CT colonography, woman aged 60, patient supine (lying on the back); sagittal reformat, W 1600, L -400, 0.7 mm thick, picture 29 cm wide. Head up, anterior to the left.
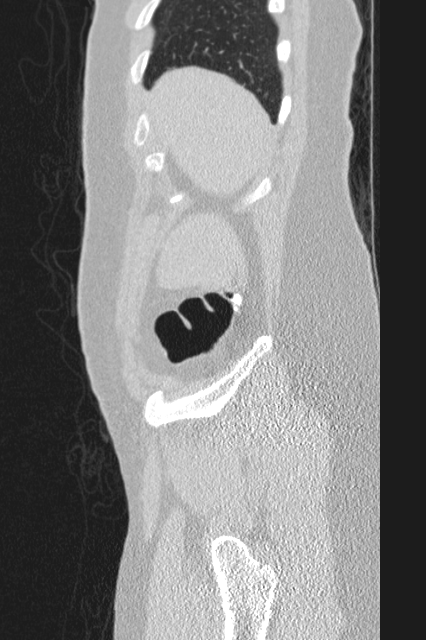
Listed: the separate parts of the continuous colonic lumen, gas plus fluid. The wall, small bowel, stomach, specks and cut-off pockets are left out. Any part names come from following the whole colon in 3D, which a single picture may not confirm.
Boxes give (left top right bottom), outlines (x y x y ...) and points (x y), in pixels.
The plane lies 11 cm right of the midline. The open lumen of the colon shows in one place.
1. Ascending colon near the cecum: outline (210 293 217 294 230 306 234 304 236 311 231 313 227 327 210 344 211 347 180 361 172 361 156 333 157 319 173 311 183 326 191 330 192 324 179 310 180 305 186 299 199 298 206 310 214 312 205 297); 2.0 cm wide; a trace of fluid.